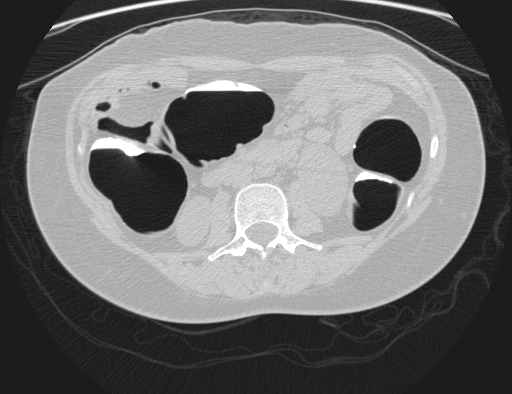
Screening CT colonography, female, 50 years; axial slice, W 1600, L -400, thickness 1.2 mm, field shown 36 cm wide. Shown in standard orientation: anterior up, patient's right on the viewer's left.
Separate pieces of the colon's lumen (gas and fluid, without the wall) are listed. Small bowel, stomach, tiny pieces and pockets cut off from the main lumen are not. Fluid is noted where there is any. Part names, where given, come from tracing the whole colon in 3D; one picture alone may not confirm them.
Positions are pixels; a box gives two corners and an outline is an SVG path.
The fluid lies against the front wall of the bowel, so the patient is prone.
The slice lies about 7 cm above the iliac crests. The open lumen of the colon shows in 4 places.
Ascending colon near the cecum, on the patient's right, at x1=89 y1=138 x2=186 y2=232: 5.1 cm wide, about 10% fluid, contrast-tagged, about 1250 HU, up to 13 mm deep, fluid at x1=91 y1=138 x2=142 y2=156. Transverse colon near the hepatic flexure, on the patient's right, at x1=165 y1=81 x2=273 y2=165: 4.8 cm wide, fluid fills about 10%, tagged (900 HU), up to 9 mm deep, fluid at x1=186 y1=81 x2=260 y2=93. Transverse colon, on the patient's left, at x1=353 y1=120 x2=420 y2=180: 3.8 cm wide. Descending colon, on the patient's left, at x1=354 y1=173 x2=397 y2=229: 2.7 cm wide, fluid fills about 10%, contrast-tagged, about 1100 HU, fluid at x1=356 y1=173 x2=390 y2=184.